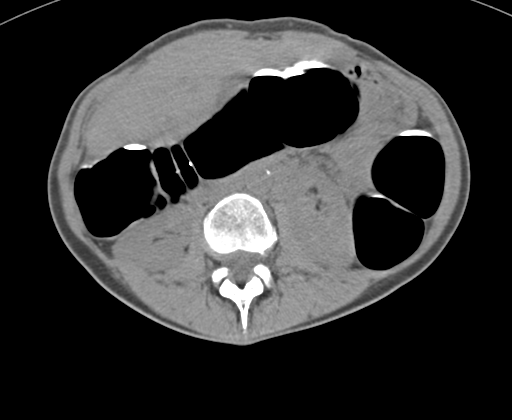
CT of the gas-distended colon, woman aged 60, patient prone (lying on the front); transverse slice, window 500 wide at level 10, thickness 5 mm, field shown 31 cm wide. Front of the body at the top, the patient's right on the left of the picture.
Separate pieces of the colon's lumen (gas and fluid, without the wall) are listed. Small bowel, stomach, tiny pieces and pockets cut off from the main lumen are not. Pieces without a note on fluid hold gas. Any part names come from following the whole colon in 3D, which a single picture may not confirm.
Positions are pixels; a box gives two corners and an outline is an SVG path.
Height: about 7 cm above the top of the iliac crests. The open lumen of the colon shows in 6 places.
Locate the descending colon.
On the patient's left, x1=354 y1=199 x2=422 y2=268, 3.0 cm wide.
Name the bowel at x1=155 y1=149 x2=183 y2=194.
Hepatic flexure, 1.0 cm wide.
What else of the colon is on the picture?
Ascending colon near the hepatic flexure, on the patient's right, x1=76 y1=149 x2=149 y2=235, 3.7 cm wide, gas-filled; some tagged residue lies along the wall.
Hepatic flexure, on the patient's right, x1=173 y1=147 x2=196 y2=185, 0.7 cm wide.
Transverse colon near the hepatic flexure, near the midline, outline M313 69L338 74L353 94L357 109L343 129L335 130L328 139L307 145L278 138V148L246 159L231 171L210 177L200 173L185 146L189 138L241 94L249 96L255 78L277 77L286 83Z, 4.1 cm wide, gas, with bright residue at its wall.
Transverse colon, on the patient's left, x1=374 y1=131 x2=443 y2=216, 3.9 cm wide, under 5% fluid, tagged bright, near 760 HU, up to 4 mm deep, fluid at x1=400 y1=131 x2=428 y2=137.